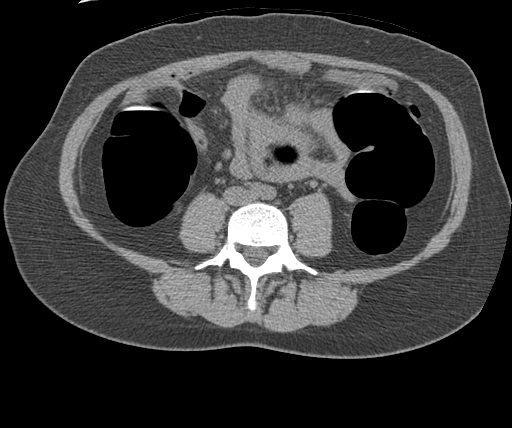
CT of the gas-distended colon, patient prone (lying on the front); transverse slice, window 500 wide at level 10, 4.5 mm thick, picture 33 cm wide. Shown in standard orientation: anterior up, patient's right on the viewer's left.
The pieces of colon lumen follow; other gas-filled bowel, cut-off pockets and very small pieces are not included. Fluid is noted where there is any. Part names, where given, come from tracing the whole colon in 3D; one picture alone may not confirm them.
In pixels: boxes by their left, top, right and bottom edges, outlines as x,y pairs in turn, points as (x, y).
The slice lies about 1 cm above the iliac crests. The open lumen of the colon shows in 3 places.
Ascending colon, on the patient's right, at (l=103, t=112, r=195, b=224): 4.6 cm wide, gas, with bright residue at its wall. Transverse colon, on the patient's left, at (l=335, t=90, r=432, b=205): 4.1 cm wide, a little fluid, up to 3 mm deep, fluid at (l=355, t=90, r=367, b=94). Descending colon near the sigmoid colon, on the patient's left, at (l=352, t=202, r=404, b=253): 2.5 cm wide.